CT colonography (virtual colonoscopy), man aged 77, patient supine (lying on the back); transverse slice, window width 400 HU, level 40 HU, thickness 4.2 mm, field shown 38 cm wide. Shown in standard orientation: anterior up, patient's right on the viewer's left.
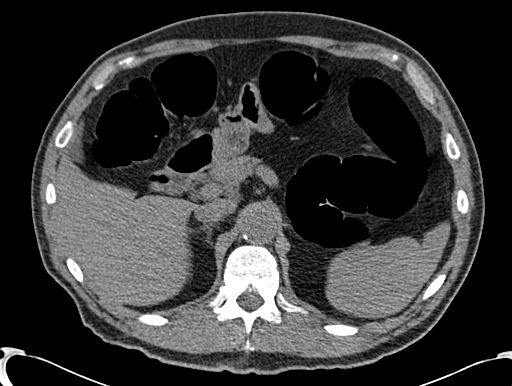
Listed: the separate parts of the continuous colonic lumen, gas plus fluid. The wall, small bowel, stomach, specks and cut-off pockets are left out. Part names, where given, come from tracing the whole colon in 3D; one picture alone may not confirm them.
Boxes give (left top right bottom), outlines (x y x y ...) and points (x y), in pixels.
Level: about 15 cm above the top of the iliac crests. 6 separate pieces of colon lumen.
1. Loop of colon, on the patient's right: (97 144 115 163); 0.8 cm wide; no fluid.
2. Loop of colon, on the patient's right: outline (137 80 148 82 167 128 162 134 155 127 151 129 153 133 148 138 157 140 157 144 150 155 125 162 99 137 98 126 103 117 108 118 107 104 113 96 125 92 135 103 144 101 131 87); 3.4 cm wide; no fluid.
3. Loop of colon, on the patient's right: (152 55 215 115); 3.7 cm wide; filled with gas.
4. Loop of colon, on the patient's left: (260 53 326 116); 3.9 cm wide; no fluid.
5. Loop of colon, on the patient's left: (287 156 420 245); 3.5 cm wide; filled with gas.
6. Loop of colon, on the patient's left: outline (367 80 387 87 410 115 422 145 417 159 403 160 392 156 359 122 351 96 354 88); 3.3 cm wide; no fluid.
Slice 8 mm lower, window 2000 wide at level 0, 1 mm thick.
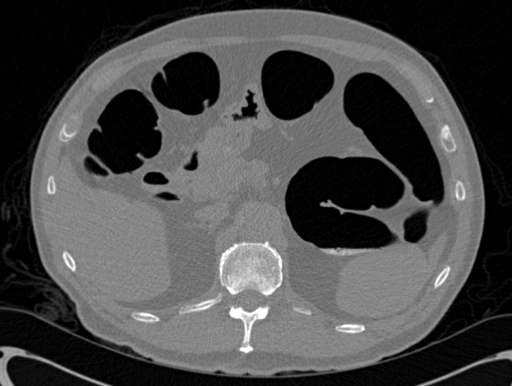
7 separate pieces of colon lumen.
1. Loop of colon, on the patient's right: (86 158 107 174); 0.6 cm wide; no fluid.
2. Loop of colon, on the patient's right: (88 90 160 173); 3.9 cm wide; gas only.
3. Loop of colon, on the patient's right: (152 52 219 114); 3.6 cm wide; no fluid.
4. Loop of colon, on the patient's left: (262 51 333 119); 4.4 cm wide; no fluid.
5. Loop of colon, on the patient's left: (285 157 403 253); 3.8 cm wide; a little fluid, contrast-tagged, about 260 HU, up to 5 mm deep, fluid at (342 247 368 253).
6. Loop of colon, on the patient's left: outline (362 73 376 75 390 85 424 131 442 181 443 192 438 202 416 196 408 177 347 116 345 87); 3.9 cm wide; gas only.
7. Loop of colon, on the patient's left: (404 212 425 241); 1.6 cm wide; filled with gas.
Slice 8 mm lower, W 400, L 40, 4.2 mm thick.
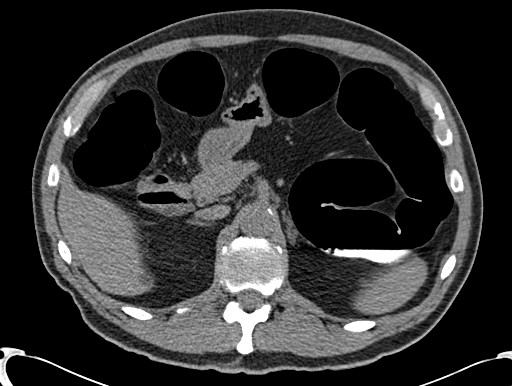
4 separate pieces of colon lumen.
1. Loop of colon, on the patient's right: outline (131 92 141 93 148 99 158 134 157 144 152 148 147 142 141 143 140 147 150 153 150 158 142 168 130 168 135 174 130 179 104 184 90 182 77 171 75 156 88 142 97 147 96 140 90 136 92 130 109 106 127 111 119 99); 3.6 cm wide; filled with gas.
2. Loop of colon, on the patient's right: (159 53 222 114); 3.8 cm wide; filled with gas.
3. Loop of colon, on the patient's left: (264 50 337 115); 4.4 cm wide; gas-filled, no fluid.
4. Loop of colon, on the patient's left: outline (359 70 386 78 392 91 410 106 439 153 443 182 451 198 446 214 429 238 388 262 353 256 340 246 317 245 300 229 291 207 293 188 306 171 321 163 346 160 379 164 391 180 390 191 363 203 322 201 319 208 380 214 400 236 400 206 406 200 425 201 407 192 367 136 368 128 353 126 340 113 342 84); 4.0 cm wide; 5% of it is fluid, tagged (360 HU), up to 12 mm deep, fluid at (343 247 411 262).